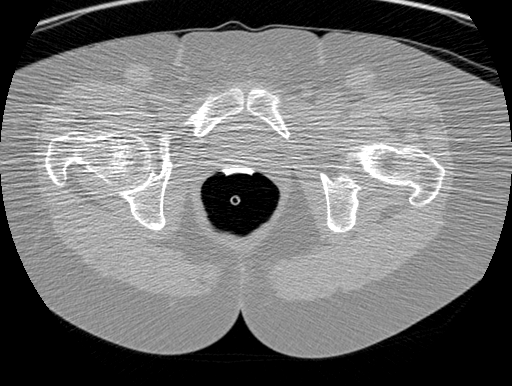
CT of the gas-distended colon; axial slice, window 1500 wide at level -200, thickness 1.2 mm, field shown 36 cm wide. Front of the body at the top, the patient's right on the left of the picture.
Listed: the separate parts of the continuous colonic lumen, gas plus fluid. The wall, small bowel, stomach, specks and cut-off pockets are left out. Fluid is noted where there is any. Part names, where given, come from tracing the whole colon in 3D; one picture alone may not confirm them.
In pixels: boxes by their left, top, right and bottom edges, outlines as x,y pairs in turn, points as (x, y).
Patient prone (lying on the front): fluid settles along the front wall.
Height: about 14 cm below the iliac crests. The open lumen of the colon shows in one place.
1. Rectum, near the midline: (l=201, t=167, r=278, b=235); 4.5 cm wide; fluid fills about 5%, tagged bright, near 980 HU, up to 7 mm deep, fluid at (l=221, t=167, r=254, b=176).
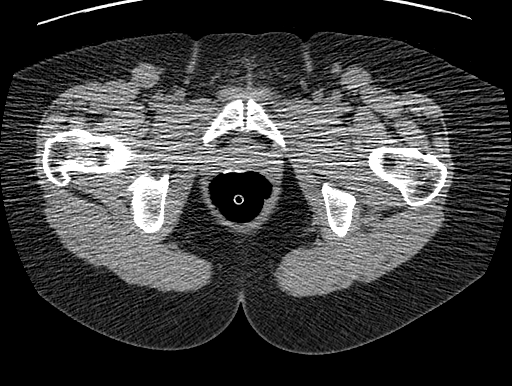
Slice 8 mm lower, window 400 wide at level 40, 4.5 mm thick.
The open lumen of the colon shows in one place.
1. Rectum, near the midline: (l=212, t=169, r=268, b=220); 3.1 cm wide; fluid fills about 5%, up to 3 mm deep, fluid at (l=229, t=169, r=249, b=173).
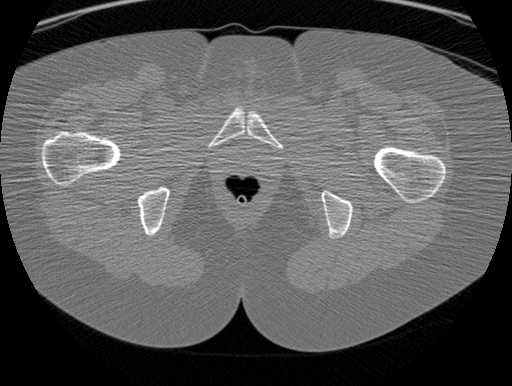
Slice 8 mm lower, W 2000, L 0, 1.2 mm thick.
Colon lumen: one piece.
1. Rectum, near the midline: (l=226, t=178, r=258, b=199); 1.2 cm wide.